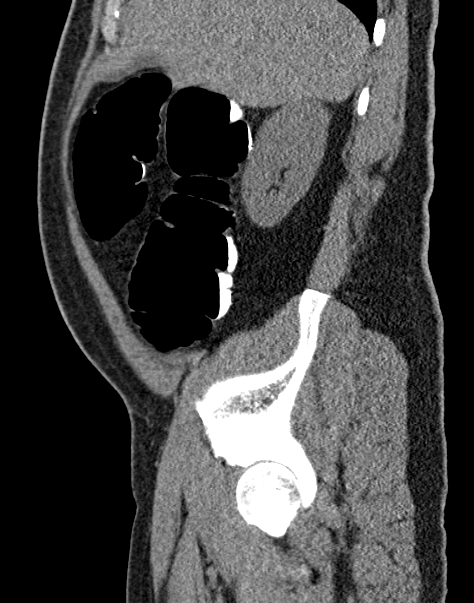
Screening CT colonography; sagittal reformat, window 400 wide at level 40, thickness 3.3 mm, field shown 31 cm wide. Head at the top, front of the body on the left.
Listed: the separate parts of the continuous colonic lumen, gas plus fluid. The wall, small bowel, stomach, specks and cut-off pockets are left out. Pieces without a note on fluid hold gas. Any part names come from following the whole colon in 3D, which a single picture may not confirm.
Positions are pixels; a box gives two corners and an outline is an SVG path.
Position: supine, as the fluid layers on the back side.
The plane lies 8 cm right of the midline. The open lumen of the colon shows in 4 places.
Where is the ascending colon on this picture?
Ascending colon near the cecum, x1=130 y1=196 x2=236 y2=347, 5.2 cm wide, about 5% fluid, tagged (420 HU), up to 11 mm deep, fluid at x1=224 y1=238 x2=236 y2=269 and x1=215 y1=273 x2=231 y2=316; x1=167 y1=89 x2=251 y2=174, 4.0 cm wide, 5% of it is fluid, contrast-tagged, about 660 HU, up to 9 mm deep, fluid at x1=227 y1=101 x2=240 y2=119 and x1=247 y1=131 x2=251 y2=149; x1=178 y1=179 x2=225 y2=200, 1.2 cm wide.
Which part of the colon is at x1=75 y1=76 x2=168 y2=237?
Transverse colon running into the right colic (hepatic) flexure, 3.9 cm wide.